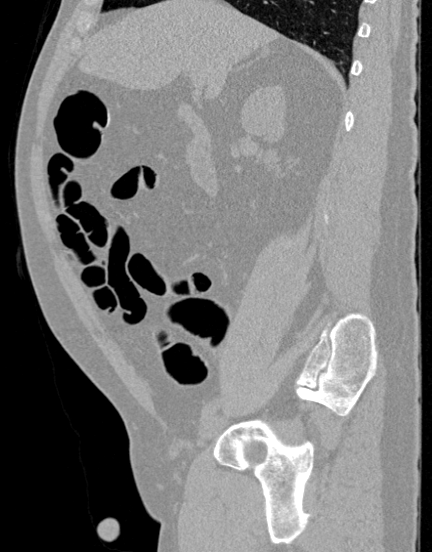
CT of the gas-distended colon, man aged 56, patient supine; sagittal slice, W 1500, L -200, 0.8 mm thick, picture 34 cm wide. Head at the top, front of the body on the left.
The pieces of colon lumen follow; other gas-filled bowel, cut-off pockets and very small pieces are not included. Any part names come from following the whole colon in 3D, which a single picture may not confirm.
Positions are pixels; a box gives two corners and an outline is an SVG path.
The plane lies 4 cm right of the midline. The open lumen of the colon shows in 3 places.
Transverse colon at x1=54 y1=91 x2=106 y2=157: 2.9 cm wide, filled with gas. Sigmoid colon at x1=163 y1=343 x2=206 y2=383: 2.3 cm wide, no fluid. Cecum at outline M190 298L209 300L222 309L225 314L226 328L222 338L216 344H213L211 336L195 334L182 324L172 320L169 313L171 307Z: 2.8 cm wide, gas-filled, no fluid.